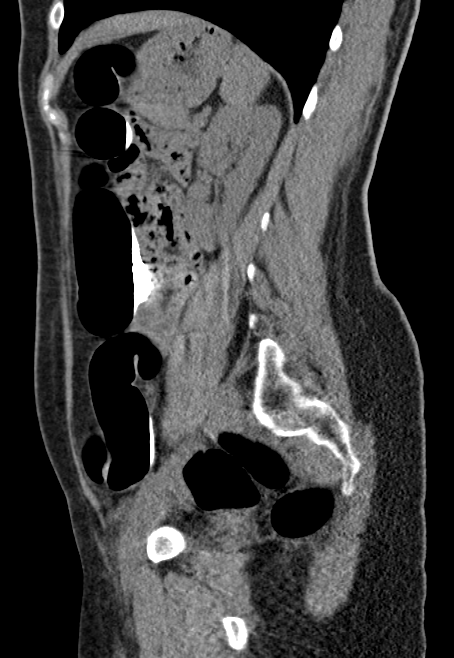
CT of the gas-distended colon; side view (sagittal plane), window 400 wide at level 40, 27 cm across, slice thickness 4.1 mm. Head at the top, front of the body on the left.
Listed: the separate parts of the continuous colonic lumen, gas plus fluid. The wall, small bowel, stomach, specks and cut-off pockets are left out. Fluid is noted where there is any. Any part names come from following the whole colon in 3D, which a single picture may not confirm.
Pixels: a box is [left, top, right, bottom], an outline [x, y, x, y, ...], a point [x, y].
Patient supine: fluid settles along the back wall.
The plane lies 5 cm left of the midline. 9 separate pieces of colon lumen.
| Part | Place | Width | Content |
| --- | --- | --- | --- |
| colonic loop | [75, 191, 150, 333] | 4.0 cm | fluid fills about 10%, tagged bright, near 2980 HU, fluid at [130, 225, 150, 313] |
| colonic loop | [77, 48, 128, 103] | 2.1 cm | gas |
| colonic loop | [77, 109, 130, 157] | 2.7 cm | about 5% fluid, tagged (700 HU), up to 5 mm deep, fluid at [123, 120, 130, 146] |
| colonic loop | [85, 172, 102, 185] | 0.7 cm | gas |
| colonic loop | [86, 449, 101, 478] | 0.8 cm | gas |
| colonic loop | outline [129, 334, 140, 337, 157, 359, 153, 372, 144, 376, 139, 368, 140, 352, 134, 351, 130, 356, 133, 377, 128, 382, 141, 397, 151, 420, 153, 458, 151, 466, 137, 480, 115, 488, 109, 475, 119, 457, 96, 410, 90, 371, 102, 345] | 2.7 cm | under 5% fluid, tagged bright, near 480 HU, up to 4 mm deep, fluid at [148, 422, 153, 467] |
| colonic loop | [185, 450, 256, 507] | 2.9 cm | gas |
| colonic loop | outline [227, 440, 245, 445, 247, 449, 265, 450, 278, 461, 283, 474, 282, 481, 277, 485, 268, 485, 259, 480, 234, 454, 233, 450, 227, 447, 225, 443] | 1.5 cm | gas |
| colonic loop | [274, 493, 328, 534] | 2.2 cm | gas |